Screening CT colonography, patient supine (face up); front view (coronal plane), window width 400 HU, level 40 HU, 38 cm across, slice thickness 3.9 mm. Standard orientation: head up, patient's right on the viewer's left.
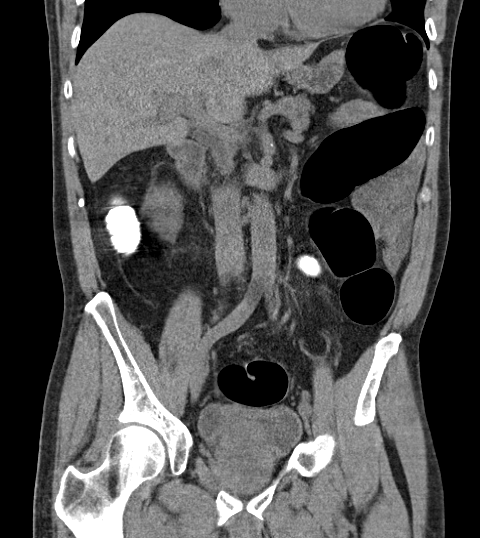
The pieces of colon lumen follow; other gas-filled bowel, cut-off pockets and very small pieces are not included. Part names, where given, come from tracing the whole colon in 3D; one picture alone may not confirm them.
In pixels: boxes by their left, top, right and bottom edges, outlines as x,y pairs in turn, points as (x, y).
The open lumen of the colon shows in 8 places.
| Part | Side | Place | Width | Content |
| --- | --- | --- | --- | --- |
| colon | on the patient's right | (l=108, t=207, r=136, b=249) | 1.9 cm | fluid-filled, almost no gas, tagged bright, near 2450 HU |
| colon | near the midline | (l=220, t=362, r=286, b=404) | 2.4 cm | gas only |
| colon | on the patient's left | (l=303, t=259, r=316, b=271) | 0.9 cm | fluid-filled, almost no gas, tagged (900 HU) |
| colon | on the patient's left | outline (405,110,420,112,422,127,403,159,353,184,337,199,316,201,305,193,306,168,327,138) | 4.3 cm | gas only |
| colon | on the patient's left | (l=311, t=209, r=374, b=275) | 4.1 cm | gas-filled, no fluid |
| colon | on the patient's left | (l=341, t=270, r=392, b=323) | 3.7 cm | gas-filled, no fluid |
| colon | on the patient's left | (l=347, t=27, r=420, b=82) | 4.1 cm | filled with gas |
| colon | on the patient's left | (l=380, t=86, r=400, b=103) | 1.2 cm | filled with gas |